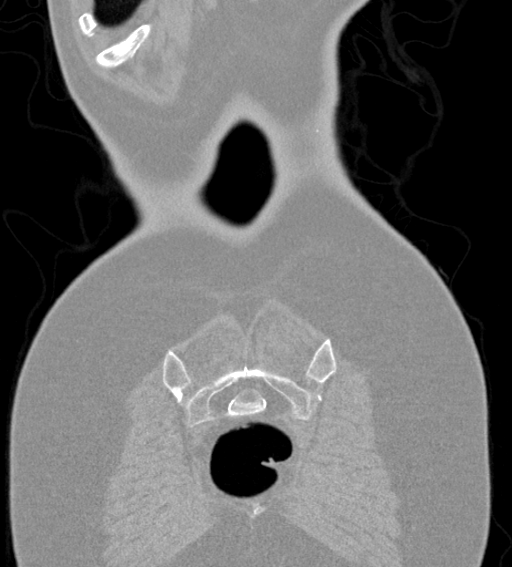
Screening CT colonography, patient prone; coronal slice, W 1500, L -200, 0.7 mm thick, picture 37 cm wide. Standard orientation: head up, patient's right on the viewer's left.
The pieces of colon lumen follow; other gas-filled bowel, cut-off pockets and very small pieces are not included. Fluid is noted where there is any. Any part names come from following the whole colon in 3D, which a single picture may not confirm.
Boxes give (left top right bottom), outlines (x y x y ...) and points (x y), in pixels.
The open lumen of the colon shows in one place.
| Part | Side | Place | Width |
| --- | --- | --- | --- |
| rectum near the sigmoid colon | near the midline | (211 424 291 495) | 3.6 cm |